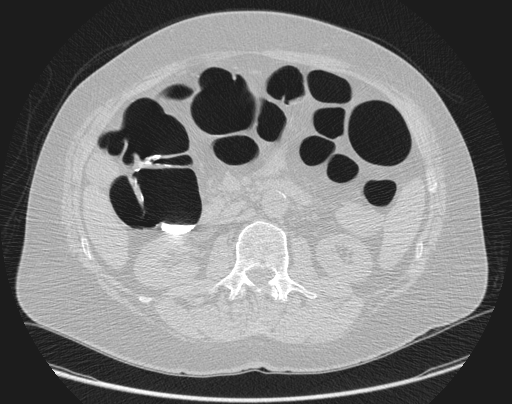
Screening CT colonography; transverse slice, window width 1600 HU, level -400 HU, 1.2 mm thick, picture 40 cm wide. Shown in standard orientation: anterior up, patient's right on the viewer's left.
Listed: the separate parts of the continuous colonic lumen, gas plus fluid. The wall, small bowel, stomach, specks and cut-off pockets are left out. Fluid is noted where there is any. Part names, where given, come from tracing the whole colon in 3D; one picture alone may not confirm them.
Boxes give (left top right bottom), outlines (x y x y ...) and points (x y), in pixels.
Position: supine (face up), as the fluid layers on the back side.
Height: about 8 cm above the top of the iliac crests. 5 separate pieces of colon lumen.
| Part | Side | Place | Width | Content |
| --- | --- | --- | --- | --- |
| transverse colon running into the hepatic flexure | on the patient's right | outline (143 98 157 103 166 115 183 127 188 140 187 148 175 153 154 153 143 159 135 151 131 154 131 162 126 163 123 157 129 141 125 137 117 154 110 153 106 146 100 146 99 141 108 133 120 131 125 124 127 109) | 3.6 cm | gas |
| ascending colon near the hepatic flexure | on the patient's right | (110 169 200 233) | 4.3 cm | about 5% fluid, tagged bright, near 2290 HU, up to 10 mm deep, fluid at (160 221 192 233) |
| hepatic flexure | on the patient's right | (153 155 191 164) | 0.7 cm | gas, with bright residue at its wall |
| transverse colon | on the patient's right | (191 68 254 133) | 4.2 cm | gas |
| descending colon | on the patient's left | (349 101 410 165) | 4.4 cm | gas |